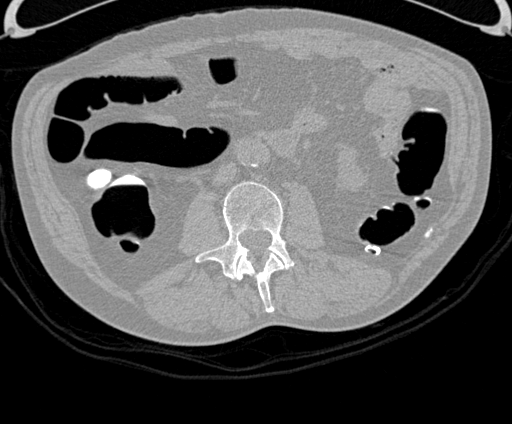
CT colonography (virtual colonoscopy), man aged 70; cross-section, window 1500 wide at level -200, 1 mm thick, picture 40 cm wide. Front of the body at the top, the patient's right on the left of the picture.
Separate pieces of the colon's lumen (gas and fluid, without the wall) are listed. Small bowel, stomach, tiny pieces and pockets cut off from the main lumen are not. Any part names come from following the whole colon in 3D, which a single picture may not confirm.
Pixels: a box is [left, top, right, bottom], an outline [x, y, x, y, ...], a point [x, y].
The fluid lies against the anterior wall of the bowel, so the patient is prone (lying on the front).
Level: about 3 cm above the iliac crests. The open lumen of the colon shows in 4 places.
1. Upper cecum or lowest ascending colon, on the patient's right: [92, 171, 154, 237]; 3.7 cm wide; about 15% fluid, contrast-tagged, about 820 HU, up to 14 mm deep, fluid at [106, 171, 143, 188].
2. Ascending colon, on the patient's right: [120, 241, 137, 251]; 0.7 cm wide; no fluid.
3. Descending colon, on the patient's left: outline [399, 203, 406, 205, 413, 215, 413, 223, 407, 230, 384, 244, 377, 244, 361, 237, 360, 229, 368, 218, 375, 221, 378, 218, 378, 211, 382, 209, 393, 211, 394, 206]; 2.2 cm wide; gas-filled; some tagged residue lies along the wall.
4. Sigmoid colon, on the patient's left: [396, 112, 445, 194]; 2.9 cm wide; gas-filled; some tagged residue lies along the wall.